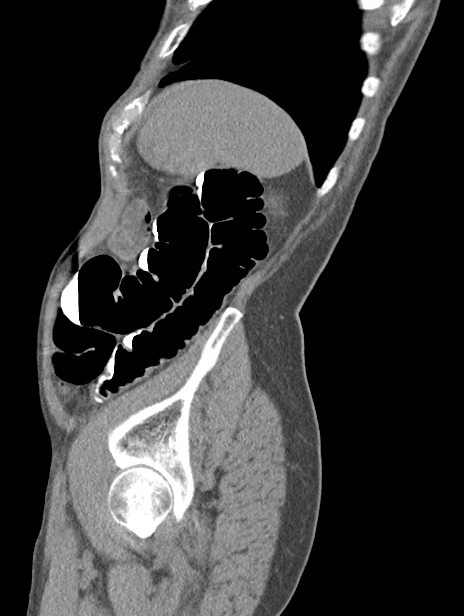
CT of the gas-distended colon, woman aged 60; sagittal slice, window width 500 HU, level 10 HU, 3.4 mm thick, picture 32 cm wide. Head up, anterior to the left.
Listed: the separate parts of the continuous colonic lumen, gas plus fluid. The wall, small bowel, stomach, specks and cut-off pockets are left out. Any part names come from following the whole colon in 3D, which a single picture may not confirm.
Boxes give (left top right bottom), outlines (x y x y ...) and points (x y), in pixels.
The fluid lies against the front wall of the bowel, so the patient is prone (lying on the front).
The plane lies 9 cm left of the midline. 2 separate pieces of colon lumen.
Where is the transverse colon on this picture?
Outline (189 196 197 199 200 212 193 216 204 221 207 237 199 268 178 299 165 291 171 303 168 309 147 325 123 333 99 323 70 320 61 306 62 293 75 275 98 256 108 256 119 269 117 284 110 290 115 304 125 299 121 286 127 276 143 286 138 273 147 273 162 287 157 272 140 266 140 256 145 249 160 252 156 244 171 243 169 239 156 239 153 226 169 209 171 199), 3.2 cm wide, fluid fills about 10%, contrast-tagged, about 1230 HU, up to 14 mm deep, fluid at (153 223 158 237), (139 249 149 270) and (61 272 81 322).
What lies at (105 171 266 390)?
Descending colon near the sigmoid colon, 3.0 cm wide, a little fluid, tagged bright, near 1930 HU, up to 6 mm deep, fluid at (196 173 204 193), (124 334 135 346) and (109 357 115 373).